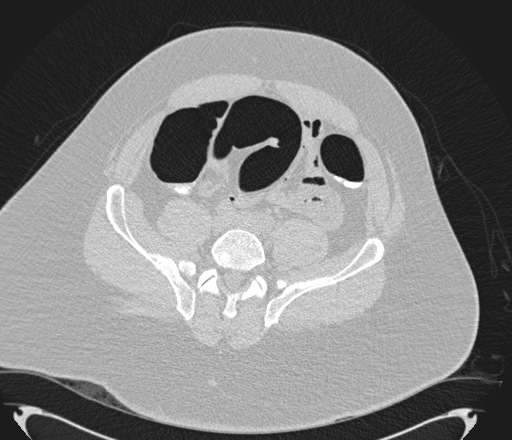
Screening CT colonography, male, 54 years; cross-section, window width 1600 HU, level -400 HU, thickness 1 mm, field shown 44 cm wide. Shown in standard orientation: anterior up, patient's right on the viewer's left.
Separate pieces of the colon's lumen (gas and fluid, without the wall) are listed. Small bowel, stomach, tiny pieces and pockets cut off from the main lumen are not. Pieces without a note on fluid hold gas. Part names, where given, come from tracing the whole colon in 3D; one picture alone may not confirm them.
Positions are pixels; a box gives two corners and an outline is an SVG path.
Patient supine (lying on the back): fluid settles along the posterior wall.
The slice lies about 3 cm below the top of the iliac crests. 3 separate pieces of colon lumen.
1. Cecum, on the patient's right: outline M220 101L226 102L227 106L221 116L214 118L216 126L211 130L205 161L194 184L185 194L176 192L158 177L151 165L160 127L165 118L176 111Z; 4.5 cm wide; fluid fills about 5%, tagged bright, near 240 HU, up to 13 mm deep, fluid at x1=165 y1=180 x2=194 y2=194.
2. Sigmoid colon, near the midline: outline M249 96L286 105L296 114L301 129L299 146L286 169L268 185L254 190L240 187L241 166L247 157L266 146L279 148L277 137L271 135L242 147L232 144L223 157L214 153L216 137L232 105Z; 4.0 cm wide.
3. Sigmoid-descending junction, on the patient's left: x1=321 y1=134 x2=363 y2=187; 3.1 cm wide; fluid fills about 10%, tagged (520 HU), fluid at x1=334 y1=174 x2=361 y2=187.